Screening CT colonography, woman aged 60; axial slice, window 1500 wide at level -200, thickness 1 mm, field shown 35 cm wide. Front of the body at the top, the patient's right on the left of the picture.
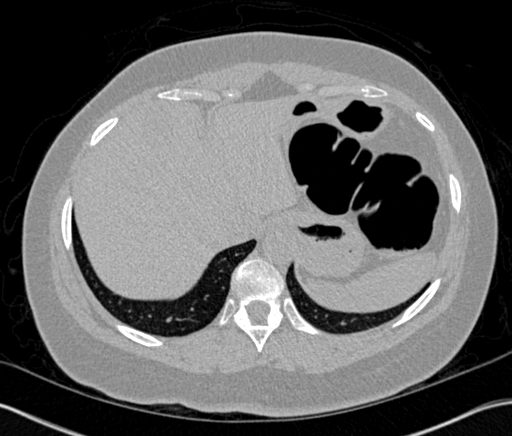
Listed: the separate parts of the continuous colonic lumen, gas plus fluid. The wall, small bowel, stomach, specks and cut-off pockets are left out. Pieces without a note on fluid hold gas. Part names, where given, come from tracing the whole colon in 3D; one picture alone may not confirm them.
Pixels: a box is [left, top, right, bottom], an outline [x, y, x, y, ...], a point [x, y].
Patient supine (lying on the back): fluid settles along the back wall.
The slice lies about 20 cm above the iliac crests. The open lumen of the colon shows in one place.
1. Left colic (splenic) flexure running into the transverse colon, on the patient's left: outline [315, 124, 337, 130, 332, 152, 346, 138, 358, 143, 351, 165, 362, 150, 368, 151, 371, 157, 363, 168, 365, 173, 380, 156, 407, 156, 420, 168, 404, 183, 410, 188, 423, 176, 432, 182, 438, 201, 430, 234, 411, 256, 389, 258, 361, 229, 358, 217, 370, 216, 381, 204, 380, 199, 371, 205, 368, 200, 353, 209, 363, 181, 354, 189, 343, 213, 328, 213, 310, 199, 309, 185, 300, 184, 294, 175, 289, 149, 299, 130]; 4.0 cm wide; under 5% fluid, not tagged, about 10 HU, up to 9 mm deep, fluid at [377, 247, 419, 259].